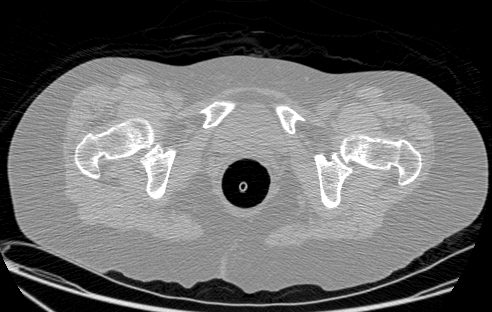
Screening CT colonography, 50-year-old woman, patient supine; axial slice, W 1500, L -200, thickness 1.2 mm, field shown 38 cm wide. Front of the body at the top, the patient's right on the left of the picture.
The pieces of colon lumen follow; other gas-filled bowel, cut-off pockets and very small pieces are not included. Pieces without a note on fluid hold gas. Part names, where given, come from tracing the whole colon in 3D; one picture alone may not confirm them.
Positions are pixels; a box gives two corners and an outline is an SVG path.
Level: about 15 cm below the iliac crests. One piece of colon lumen.
Rectum, near the midline, at x1=222 y1=159 x2=269 y2=207: 3.5 cm wide.